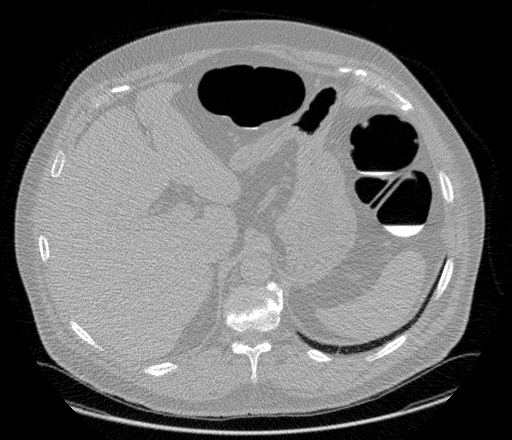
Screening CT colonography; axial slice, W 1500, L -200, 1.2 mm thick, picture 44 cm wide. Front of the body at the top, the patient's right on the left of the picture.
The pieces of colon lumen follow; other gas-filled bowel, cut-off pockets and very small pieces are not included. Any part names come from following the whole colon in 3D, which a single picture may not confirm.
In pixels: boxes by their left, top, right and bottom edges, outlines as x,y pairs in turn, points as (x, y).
The fluid lies against the back wall of the bowel, so the patient is supine (lying on the back).
Height: about 16 cm above the top of the iliac crests. Colon lumen: 5 pieces.
1. Loop of colon, across the midline: (l=198, t=65, r=304, b=129); 4.8 cm wide; gas-filled, no fluid.
2. Loop of colon, on the patient's left: (l=351, t=115, r=417, b=170); 4.4 cm wide; gas-filled; some tagged residue lies along the wall.
3. Loop of colon, on the patient's left: (l=356, t=178, r=385, b=202); 1.8 cm wide; gas only.
4. Loop of colon, on the patient's left: (l=371, t=181, r=395, b=207); 0.3 cm wide; gas-filled, no fluid.
5. Loop of colon, on the patient's left: outline (414,171,421,172,426,177,431,193,430,201,420,230,413,235,400,237,391,233,377,215,379,209,402,182,408,179,417,181); 3.8 cm wide; about 20% fluid, tagged (860 HU), up to 13 mm deep, fluid at (l=384, t=223, r=422, b=237).